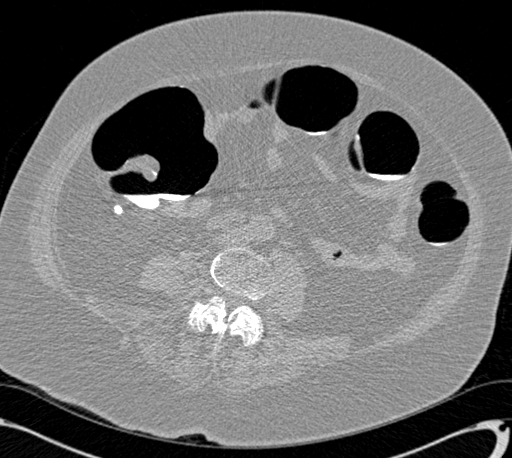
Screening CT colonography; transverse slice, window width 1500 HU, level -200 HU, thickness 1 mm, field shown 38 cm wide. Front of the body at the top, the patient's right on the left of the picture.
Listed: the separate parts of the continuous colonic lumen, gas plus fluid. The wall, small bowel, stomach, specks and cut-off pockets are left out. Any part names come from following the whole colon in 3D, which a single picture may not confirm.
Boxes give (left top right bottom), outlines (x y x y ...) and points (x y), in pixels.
Patient supine: fluid settles along the back wall.
Height: at the iliac crests. Colon lumen: 5 pieces.
1. Colonic loop, on the patient's right: outline (168 87 187 89 195 96 203 112 202 135 215 149 217 162 205 184 192 194 178 200 160 198 157 206 142 207 115 190 112 178 132 172 153 182 161 168 159 161 148 153 137 153 115 169 104 169 94 159 93 139 100 126 129 102); 5.2 cm wide; fluid fills about 5%, tagged (1750 HU), up to 13 mm deep, fluid at (123 192 188 208).
2. Colonic loop, on the patient's left: (266 81 274 99); 0.5 cm wide; filled with gas.
3. Colonic loop, on the patient's left: (277 66 357 134); 4.7 cm wide; under 5% fluid, tagged bright, near 750 HU, up to 4 mm deep, fluid at (316 130 325 134).
4. Colonic loop, on the patient's left: (359 112 418 179); 4.1 cm wide; fluid fills about 5%, tagged bright, near 1080 HU, up to 6 mm deep, fluid at (369 172 404 179).
5. Colonic loop, on the patient's left: (419 182 468 241); 3.2 cm wide; gas, with bright residue at its wall.
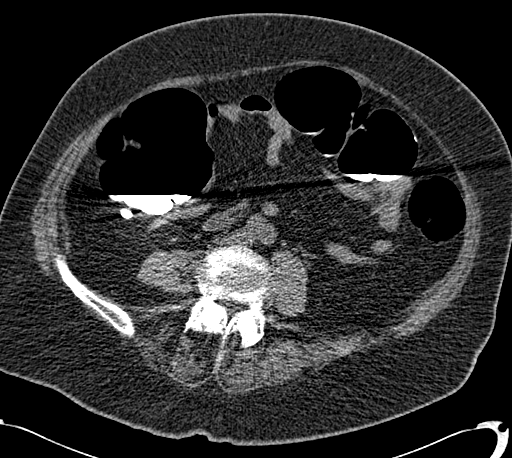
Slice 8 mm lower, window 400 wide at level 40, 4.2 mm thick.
5 separate pieces of colon lumen.
1. Colonic loop, on the patient's right: (99 122 121 155); 1.5 cm wide; filled with gas.
2. Colonic loop, on the patient's right: (101 90 211 213); 5.0 cm wide; fluid fills about 10%, contrast-tagged, about 1820 HU, up to 16 mm deep, fluid at (110 192 190 213).
3. Colonic loop, on the patient's left: (277 68 359 152); 4.4 cm wide; gas-filled, no fluid.
4. Colonic loop, on the patient's left: (339 110 415 180); 4.0 cm wide; fluid fills about 10%, tagged bright, near 980 HU, up to 7 mm deep, fluid at (347 172 403 180).
5. Colonic loop, on the patient's left: (410 178 463 238); 2.8 cm wide; gas-filled, no fluid.
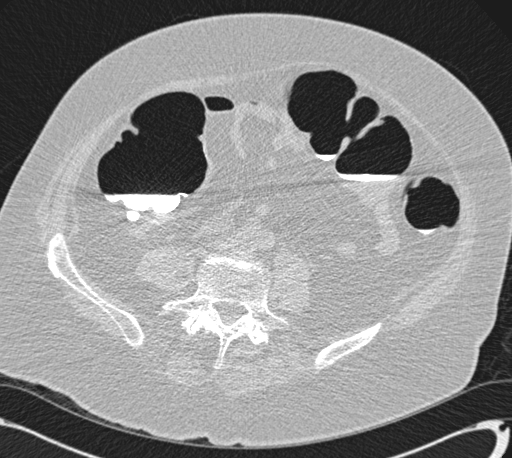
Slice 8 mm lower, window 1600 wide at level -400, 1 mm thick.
Colon lumen: 4 pieces.
1. Colonic loop, on the patient's right: (98 92 206 220); 5.7 cm wide; fluid fills about 15%, tagged bright, near 1840 HU, fluid at (104 192 187 220).
2. Colonic loop, on the patient's left: outline (326 71 348 77 355 86 353 96 345 104 347 123 359 99 369 98 377 106 374 117 354 136 345 135 335 153 315 151 310 142 312 132 300 129 288 109 296 80 304 74); 4.1 cm wide; gas-filled; some tagged residue lies along the wall.
3. Colonic loop, on the patient's left: (336 116 410 180); 3.9 cm wide; fluid fills about 10%, contrast-tagged, about 1250 HU, up to 7 mm deep, fluid at (339 172 400 180).
4. Colonic loop, on the patient's left: (405 178 458 228); 3.2 cm wide; gas, with bright residue at its wall.